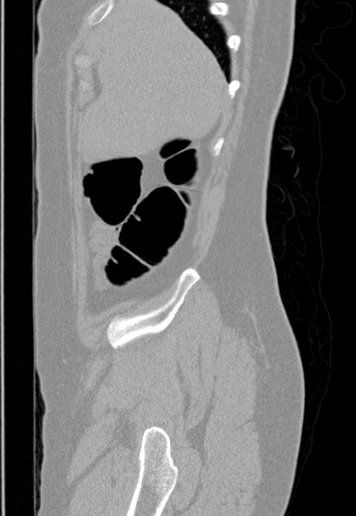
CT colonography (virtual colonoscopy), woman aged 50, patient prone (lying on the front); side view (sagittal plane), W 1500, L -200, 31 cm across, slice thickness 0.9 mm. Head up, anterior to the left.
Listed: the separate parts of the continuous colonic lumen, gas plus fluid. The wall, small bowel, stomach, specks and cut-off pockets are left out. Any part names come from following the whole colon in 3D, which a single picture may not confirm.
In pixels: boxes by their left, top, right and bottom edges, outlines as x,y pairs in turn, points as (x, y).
The plane lies 13 cm right of the midline. The open lumen of the colon shows in 5 places.
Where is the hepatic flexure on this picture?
Outline (174,140,187,140,189,141,189,143,169,156,162,156,160,153,162,148), 1.1 cm wide, gas-filled, no fluid.
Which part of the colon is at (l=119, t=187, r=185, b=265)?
Upper cecum or lowest ascending colon, 3.9 cm wide, gas-filled, no fluid.
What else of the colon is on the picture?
Transverse colon, (l=84, t=157, r=141, b=224), 4.4 cm wide, no fluid.
Cecum, outline (115,247,121,248,128,253,146,267,147,270,136,277,131,277,125,280,121,284,112,282,105,269,110,259,115,264,118,263,112,255,112,250), 1.9 cm wide, no fluid.
Ascending colon near the hepatic flexure, (l=165, t=149, r=195, b=184), 2.4 cm wide, gas-filled, no fluid.